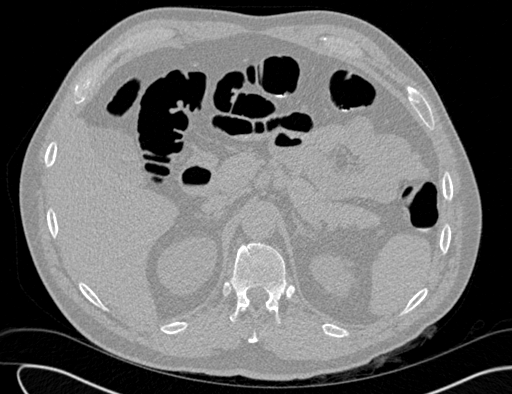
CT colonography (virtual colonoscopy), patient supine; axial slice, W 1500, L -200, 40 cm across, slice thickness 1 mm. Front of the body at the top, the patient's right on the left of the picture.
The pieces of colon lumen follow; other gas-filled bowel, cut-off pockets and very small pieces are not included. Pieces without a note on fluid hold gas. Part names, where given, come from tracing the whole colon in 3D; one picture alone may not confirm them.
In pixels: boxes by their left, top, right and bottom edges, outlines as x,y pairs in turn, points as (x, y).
The slice lies about 14 cm above the top of the iliac crests. 6 separate pieces of colon lumen.
1. Transverse colon running into the right colic (hepatic) flexure, on the patient's right: outline (175,70,186,80,190,78,189,73,204,75,199,108,196,106,191,110,189,103,184,106,183,100,178,99,176,106,167,110,170,114,181,111,186,116,187,124,183,130,172,128,173,132,181,135,173,140,174,143,181,142,181,148,166,154,168,161,146,158,144,155,153,157,156,154,143,149,139,140,141,100,154,82); 2.8 cm wide.
2. Right colic (hepatic) flexure, on the patient's right: (l=145, t=164, r=168, b=174); 0.7 cm wide.
3. Transverse colon, near the midline: (l=247, t=67, r=254, b=82); 0.6 cm wide.
4. Transverse colon, near the midline: (l=262, t=57, r=298, b=93); 2.6 cm wide.
5. Transverse colon, on the patient's left: (l=330, t=71, r=374, b=108); 2.2 cm wide.
6. Descending colon, on the patient's left: (l=409, t=182, r=437, b=226); 2.0 cm wide.